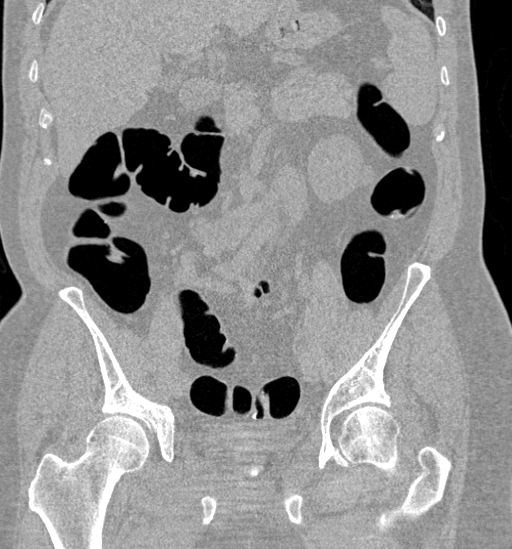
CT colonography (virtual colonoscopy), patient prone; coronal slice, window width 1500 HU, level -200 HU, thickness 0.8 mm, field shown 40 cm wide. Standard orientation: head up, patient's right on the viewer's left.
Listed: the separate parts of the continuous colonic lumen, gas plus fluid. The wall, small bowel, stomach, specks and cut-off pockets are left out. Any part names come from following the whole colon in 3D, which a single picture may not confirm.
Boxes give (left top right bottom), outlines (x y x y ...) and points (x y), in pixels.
The open lumen of the colon shows in 13 places.
1. Upper cecum or lowest ascending colon, on the patient's right: outline (115 238 129 240 142 249 149 279 143 302 127 312 110 306 68 261 72 248 104 245 108 246 105 258 121 264 125 261 123 257 130 256 115 245); 3.6 cm wide; gas-filled, no fluid.
2. Hepatic flexure, on the patient's right: outline (108 132 115 135 120 157 112 179 116 180 125 174 128 177 127 190 122 194 91 199 72 194 69 190 71 175 90 147); 3.0 cm wide; no fluid.
3. Upper cecum or lowest ascending colon, on the patient's right: (74 210 109 237); 1.9 cm wide; no fluid.
4. Cecum, on the patient's right: (101 203 123 215); 0.9 cm wide; filled with gas.
5. Transverse colon near the hepatic flexure, on the patient's right: (123 129 223 211); 3.0 cm wide; gas only.
6. Sigmoid colon, on the patient's right: outline (187 290 196 293 206 305 203 314 213 315 216 319 219 325 218 333 225 339 220 351 223 353 227 349 232 349 234 352 228 364 213 367 211 364 197 362 192 356 186 345 185 322 182 317 183 304 180 296); 2.7 cm wide; filled with gas.
7. Sigmoid colon, on the patient's right: (191 376 225 415); 2.6 cm wide; gas only.
8. Transverse colon, on the patient's right: (196 118 218 131); 0.9 cm wide; gas-filled, no fluid.
9. Sigmoid colon, near the midline: (233 387 250 412); 1.4 cm wide; gas only.
10. Sigmoid colon, near the midline: (264 377 299 417); 2.3 cm wide; filled with gas.
11. Junction of the sigmoid and descending colon, on the patient's left: (341 231 384 302); 3.2 cm wide; gas only.
12. Descending colon, on the patient's left: outline (366 85 374 86 381 96 372 103 372 106 377 107 383 102 389 105 406 125 409 136 408 144 394 156 383 149 358 117 359 92 361 87); 2.6 cm wide; gas only.
13. Descending colon, on the patient's left: (371 168 424 214); 2.9 cm wide; gas-filled, no fluid.